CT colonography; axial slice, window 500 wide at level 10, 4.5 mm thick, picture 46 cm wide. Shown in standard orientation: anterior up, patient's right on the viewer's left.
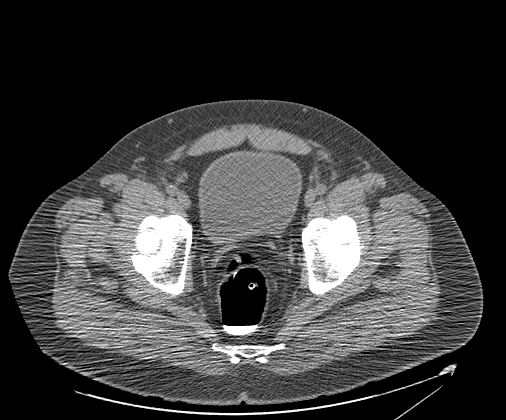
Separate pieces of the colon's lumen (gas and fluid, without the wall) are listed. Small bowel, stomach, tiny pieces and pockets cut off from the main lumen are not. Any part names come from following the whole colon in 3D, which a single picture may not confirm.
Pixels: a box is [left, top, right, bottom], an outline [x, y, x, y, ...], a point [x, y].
Position: supine, as the fluid layers on the back side.
Level: about 12 cm below the iliac crests. Colon lumen: one piece.
Rectum, near the midline, at [221, 269, 264, 334]: 3.4 cm wide, about 15% fluid, tagged (1140 HU), up to 11 mm deep, fluid at [224, 323, 255, 334].
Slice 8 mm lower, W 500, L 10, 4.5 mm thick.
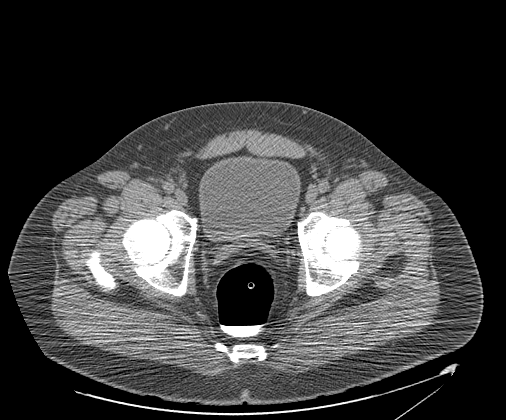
Colon lumen: one piece.
Rectum, near the midline, at [217, 265, 272, 336]: 4.7 cm wide, fluid fills about 15%, tagged bright, near 1100 HU, up to 13 mm deep, fluid at [221, 323, 262, 336].
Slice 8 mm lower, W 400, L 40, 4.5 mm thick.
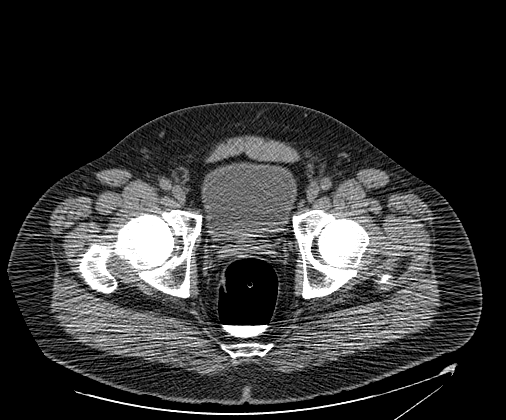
Colon lumen: one piece.
Rectum, near the midline, at [219, 260, 276, 336]: 4.5 cm wide, about 15% fluid, contrast-tagged, about 1060 HU, up to 13 mm deep, fluid at [223, 323, 267, 336].